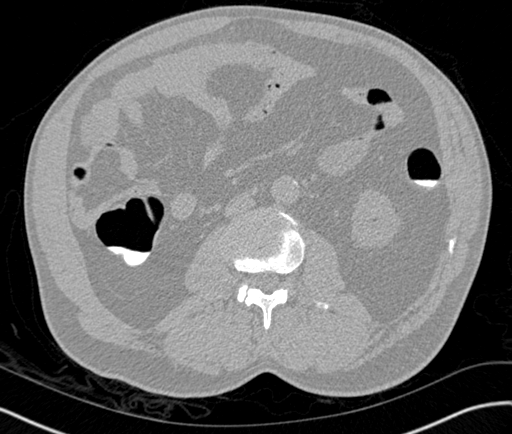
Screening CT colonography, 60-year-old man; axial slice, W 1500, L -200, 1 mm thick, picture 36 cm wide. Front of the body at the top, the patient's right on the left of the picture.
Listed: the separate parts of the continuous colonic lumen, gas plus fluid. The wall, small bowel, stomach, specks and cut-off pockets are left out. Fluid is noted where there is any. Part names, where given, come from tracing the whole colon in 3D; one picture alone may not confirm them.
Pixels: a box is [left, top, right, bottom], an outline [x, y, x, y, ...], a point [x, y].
Patient supine (face up): fluid settles along the back wall.
Level: about 6 cm above the iliac crests. 2 separate pieces of colon lumen.
| Part | Side | Place | Width | Content |
| --- | --- | --- | --- | --- |
| colon | on the patient's right | outline [151, 197, 161, 204, 162, 215, 152, 236, 148, 254, 140, 263, 131, 265, 102, 241, 96, 224, 104, 213, 125, 210, 131, 199, 141, 200, 146, 215, 154, 224, 155, 216, 149, 203] | 3.3 cm | fluid fills about 15%, contrast-tagged, about 800 HU, up to 15 mm deep, fluid at [108, 245, 148, 265] |
| colon | on the patient's left | [408, 149, 439, 186] | 2.1 cm | fluid fills about 15%, tagged (770 HU), up to 6 mm deep, fluid at [414, 179, 436, 186] |